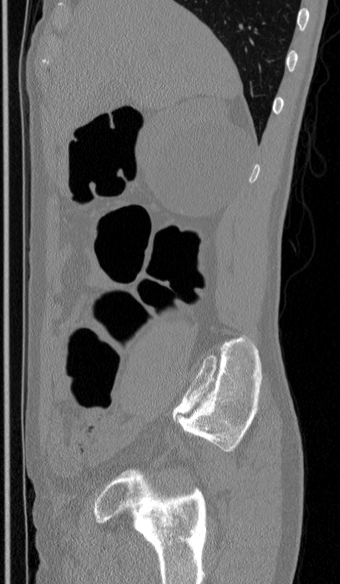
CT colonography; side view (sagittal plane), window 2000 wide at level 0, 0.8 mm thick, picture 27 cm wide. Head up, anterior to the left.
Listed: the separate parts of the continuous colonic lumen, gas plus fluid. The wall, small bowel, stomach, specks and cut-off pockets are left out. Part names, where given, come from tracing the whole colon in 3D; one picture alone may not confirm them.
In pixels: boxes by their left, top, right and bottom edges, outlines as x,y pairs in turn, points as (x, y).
The fluid lies against the front wall of the bowel, so the patient is prone (face down).
The plane lies 6 cm right of the midline. The open lumen of the colon shows in 5 places.
1. Transverse colon running into the hepatic flexure: (l=59, t=107, r=142, b=202); 3.9 cm wide; about 10% fluid, not tagged, about 70 HU, up to 9 mm deep, fluid at (l=59, t=147, r=70, b=196).
2. Cecum: (l=67, t=329, r=118, b=407); 3.8 cm wide; gas-filled, no fluid.
3. Cecum near the ascending colon: (l=94, t=292, r=148, b=341); 3.1 cm wide; no fluid.
4. Transverse colon: (l=95, t=205, r=150, b=282); 3.9 cm wide; gas-filled, no fluid.
5. Ascending colon: outline (169,226,177,227,181,233,194,233,199,239,195,265,203,285,192,289,196,295,194,300,187,302,176,295,171,304,158,310,142,299,138,286,144,280,149,280,173,290,169,280,156,278,146,271,156,234); 3.5 cm wide; filled with gas.